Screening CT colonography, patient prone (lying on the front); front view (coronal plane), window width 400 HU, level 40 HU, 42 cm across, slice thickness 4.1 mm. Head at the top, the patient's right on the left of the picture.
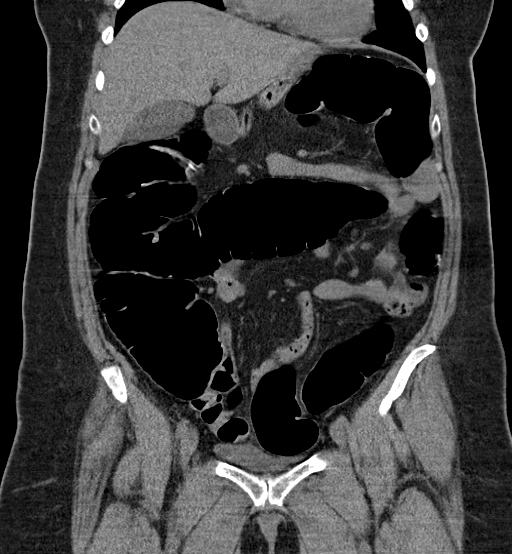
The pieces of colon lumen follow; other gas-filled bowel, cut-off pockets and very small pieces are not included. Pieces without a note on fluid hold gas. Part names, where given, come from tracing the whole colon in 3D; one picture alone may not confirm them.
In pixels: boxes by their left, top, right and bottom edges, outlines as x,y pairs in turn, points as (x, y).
The open lumen of the colon shows in 8 places.
1. Transverse colon, across the midline: outline (267,179,360,188,384,205,375,216,348,218,318,245,305,240,294,253,279,255,275,245,272,256,254,256,251,249,241,257,228,249,227,258,217,256,209,271,195,277,105,267,94,253,91,217,99,205,109,206,105,200,133,199,154,185,188,188,193,200,185,211,157,213,166,219,138,234,152,235,154,245,161,232,187,220,201,241,198,215,213,197,223,199,228,190); 5.5 cm wide.
2. Transverse colon, on the patient's right: outline (124,147,155,151,174,163,183,175,153,177,141,181,134,190,106,196,100,187,96,189,95,179,104,162); 3.3 cm wide.
3. Cecum, on the patient's right: outline (125,274,189,282,193,285,189,289,193,296,184,304,184,313,194,310,198,301,211,309,221,353,197,395,181,396,166,388,131,351,140,343,126,343,110,324,107,316,125,311,130,304,105,310,101,304,108,295,99,298,96,284); 6.0 cm wide.
4. Transverse colon near the right colic (hepatic) flexure, on the patient's right: (l=185, t=134, r=205, b=159); 1.4 cm wide.
5. Sigmoid colon, near the midline: outline (285,371,290,373,292,397,299,412,292,418,295,421,311,421,317,429,316,437,308,447,289,454,277,453,263,446,252,415,253,401,262,380); 3.4 cm wide.
6. Stretch from the descending colon to the transverse colon, on the patient's left: outline (337,56,348,60,382,60,396,71,400,68,418,74,424,82,428,91,429,148,407,174,392,171,377,140,377,125,393,113,391,105,369,121,329,107,324,98,318,98,317,106,307,111,288,108,288,95,314,74,319,60); 4.9 cm wide.
7. Sigmoid colon near the descending colon, on the patient's left: outline (381,331,389,336,389,345,378,367,368,375,358,368,356,371,362,380,351,393,317,413,310,411,303,399,305,383,324,356,362,336); 3.5 cm wide.
8. Descending colon, on the patient's left: (l=403, t=215, r=441, b=272); 2.8 cm wide; part gas, part fluid.